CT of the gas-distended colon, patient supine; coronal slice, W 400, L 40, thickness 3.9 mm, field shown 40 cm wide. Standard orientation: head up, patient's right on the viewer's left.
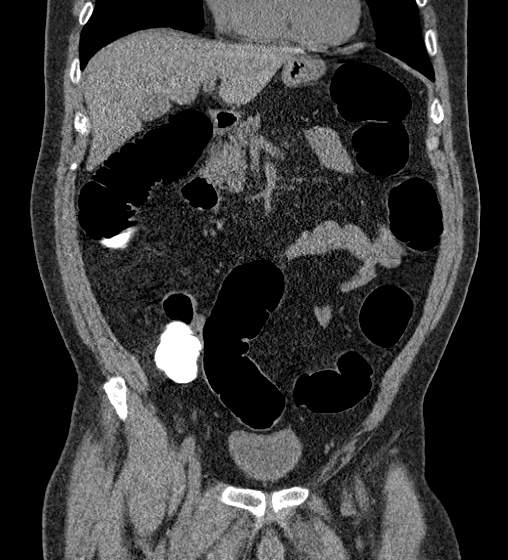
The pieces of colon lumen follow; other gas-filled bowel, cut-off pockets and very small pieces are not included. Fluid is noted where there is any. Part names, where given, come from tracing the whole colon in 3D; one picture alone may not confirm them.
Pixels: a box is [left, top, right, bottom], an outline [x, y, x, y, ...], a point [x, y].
9 separate pieces of colon lumen.
1. Ascending colon, on the patient's right: outline [184, 113, 200, 114, 210, 125, 200, 153, 176, 177, 154, 179, 141, 202, 127, 200, 124, 205, 129, 207, 124, 211, 132, 213, 125, 218, 126, 226, 107, 237, 93, 237, 80, 220, 83, 188, 92, 182, 111, 190, 111, 186, 94, 177, 104, 168, 113, 171, 105, 163, 115, 154, 121, 155, 128, 144, 139, 147, 137, 141, 143, 142, 150, 131, 174, 127, 170, 120]; 3.8 cm wide.
2. Ascending colon, on the patient's right: [106, 235, 125, 245]; 0.7 cm wide; filled with fluid, tagged bright, near 730 HU.
3. Cecum, on the patient's right: [156, 324, 199, 382]; 2.9 cm wide; fluid-filled, almost no gas, tagged (1190 HU).
4. Sigmoid colon near the rectum, near the midline: outline [255, 262, 272, 264, 281, 278, 274, 306, 262, 309, 267, 314, 262, 325, 252, 337, 238, 338, 247, 345, 238, 356, 246, 358, 283, 397, 279, 412, 263, 427, 252, 426, 232, 410, 222, 399, 222, 391, 213, 388, 205, 368, 205, 330, 227, 278, 236, 267, 246, 272, 246, 265]; 3.7 cm wide.
5. Sigmoid colon, on the patient's left: outline [350, 354, 359, 357, 366, 365, 369, 387, 364, 395, 353, 404, 337, 411, 315, 411, 305, 401, 297, 400, 296, 386, 300, 378, 310, 378, 323, 372, 334, 373, 340, 378, 340, 362]; 3.1 cm wide.
6. Descending colon, on the patient's left: [332, 63, 409, 120]; 4.0 cm wide.
7. Descending colon, on the patient's left: [353, 123, 407, 174]; 3.6 cm wide.
8. Junction of the sigmoid and descending colon, on the patient's left: [361, 287, 410, 346]; 3.6 cm wide.
9. Descending colon, on the patient's left: [390, 179, 441, 248]; 3.8 cm wide.